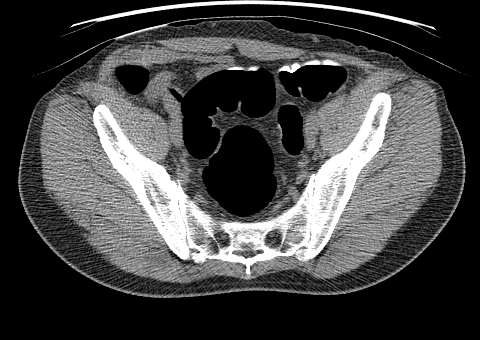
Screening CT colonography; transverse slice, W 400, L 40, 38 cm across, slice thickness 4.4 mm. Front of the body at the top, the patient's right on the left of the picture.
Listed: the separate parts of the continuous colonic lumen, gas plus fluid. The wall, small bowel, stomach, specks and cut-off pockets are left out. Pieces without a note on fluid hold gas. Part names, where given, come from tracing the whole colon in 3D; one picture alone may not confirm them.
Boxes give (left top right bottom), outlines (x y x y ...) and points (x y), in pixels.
The fluid lies against the anterior wall of the bowel, so the patient is prone (face down).
Height: about 8 cm below the top of the iliac crests. Colon lumen: 5 pieces.
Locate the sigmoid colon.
Near the midline, outline (233 66 254 66 265 72 271 81 273 103 265 113 257 116 242 110 242 98 232 109 215 105 214 111 205 116 210 121 209 128 216 132 213 148 205 156 195 156 184 135 187 116 183 102 202 81 230 71), 2.7 cm wide, under 5% fluid, tagged (250 HU), up to 5 mm deep, fluid at (230 66 258 71); on the patient's left, (280 107 302 152), 1.6 cm wide; on the patient's left, (282 61 343 100), 2.6 cm wide, about 15% fluid, tagged bright, near 360 HU, up to 5 mm deep, fluid at (307 61 337 66) and (284 65 302 73).
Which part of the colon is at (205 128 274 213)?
Rectum near the sigmoid colon, 3.9 cm wide.
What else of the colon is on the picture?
Cecum, on the patient's right, (121 68 144 89), 1.5 cm wide.